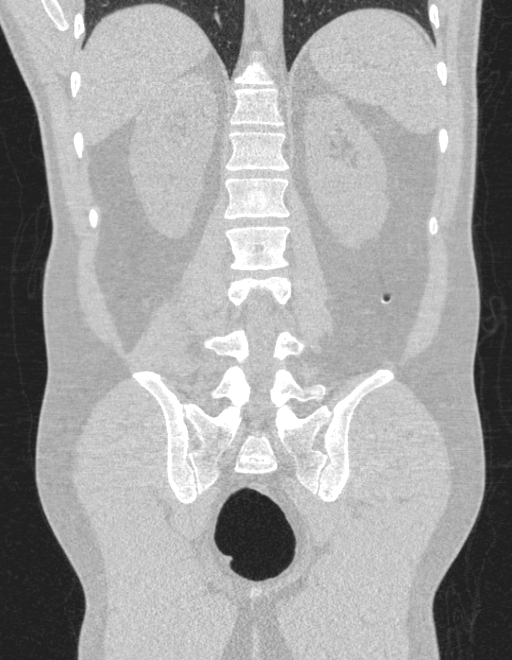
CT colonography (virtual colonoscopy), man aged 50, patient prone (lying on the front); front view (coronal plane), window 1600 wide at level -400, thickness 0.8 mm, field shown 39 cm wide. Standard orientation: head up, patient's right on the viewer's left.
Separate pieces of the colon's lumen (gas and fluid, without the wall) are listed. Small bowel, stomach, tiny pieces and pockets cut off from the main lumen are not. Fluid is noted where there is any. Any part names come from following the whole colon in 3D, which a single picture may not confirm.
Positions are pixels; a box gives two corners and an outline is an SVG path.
One piece of colon lumen.
1. Rectum, near the midline: x1=215 y1=489 x2=294 y2=579; 5.1 cm wide.